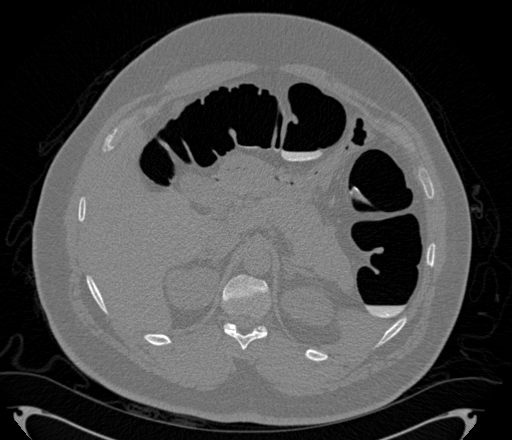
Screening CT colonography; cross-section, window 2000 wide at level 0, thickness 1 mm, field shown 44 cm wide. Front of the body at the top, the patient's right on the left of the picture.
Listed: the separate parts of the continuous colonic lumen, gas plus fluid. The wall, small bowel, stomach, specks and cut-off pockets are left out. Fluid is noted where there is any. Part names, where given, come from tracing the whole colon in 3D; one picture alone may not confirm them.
Pixels: a box is [left, top, right, bottom], an outline [x, y, x, y, ...], a point [x, y].
The fluid lies against the posterior wall of the bowel, so the patient is supine (lying on the back).
The slice lies about 15 cm above the top of the iliac crests. Colon lumen: 4 pieces.
Hepatic flexure, on the patient's right, at outline [153, 139, 155, 139, 166, 151, 172, 163, 173, 174, 171, 177, 167, 178, 168, 184, 166, 185, 158, 183, 150, 178, 143, 171, 140, 164, 144, 148]: 2.5 cm wide. Transverse colon near the hepatic flexure, across the midline, at outline [299, 83, 311, 85, 336, 100, 345, 115, 338, 139, 315, 158, 283, 157, 275, 146, 276, 119, 269, 147, 240, 144, 237, 132, 229, 127, 227, 133, 233, 147, 222, 155, 212, 148, 216, 159, 205, 166, 195, 160, 183, 138, 188, 162, 158, 135, 196, 100, 203, 105, 205, 98, 220, 87, 230, 92, 251, 84, 259, 96, 266, 90, 275, 98, 276, 118, 281, 115, 278, 148, 282, 149, 288, 124, 299, 122, 288, 97, 289, 89]: 4.0 cm wide, 5% of it is fluid, tagged bright, near 440 HU, up to 12 mm deep, fluid at [276, 147, 324, 160]. Transverse colon, on the patient's left, at [349, 150, 412, 211]: 3.9 cm wide, gas-filled; some tagged residue lies along the wall. Descending colon, on the patient's left, at [352, 214, 421, 317]: 3.8 cm wide, 10% of it is fluid, tagged bright, near 430 HU, up to 12 mm deep, fluid at [366, 304, 404, 317].
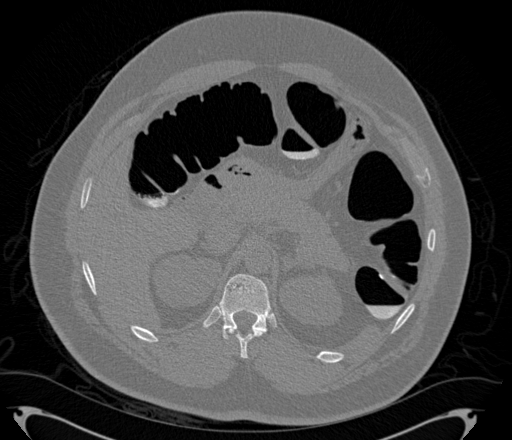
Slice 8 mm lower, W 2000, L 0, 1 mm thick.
The open lumen of the colon shows in 6 places.
Transverse colon running into the hepatic flexure, on the patient's right, at outline [223, 82, 231, 90, 236, 84, 249, 82, 266, 94, 276, 134, 267, 144, 246, 143, 237, 135, 237, 148, 220, 155, 210, 168, 204, 168, 194, 155, 199, 167, 196, 172, 189, 171, 173, 153, 173, 160, 186, 175, 185, 181, 168, 191, 165, 200, 166, 191, 141, 170, 157, 189, 151, 196, 159, 198, 160, 205, 142, 202, 129, 174, 139, 133, 147, 135, 150, 124, 162, 119, 167, 111, 175, 117, 178, 103, 189, 97, 198, 95, 203, 102, 203, 94]: 4.9 cm wide, a little fluid, tagged bright, near 360 HU, up to 13 mm deep, fluid at [137, 193, 160, 207]. Transverse colon, on the patient's left, at outline [289, 129, 293, 130, 312, 149, 317, 147, 317, 154, 315, 156, 307, 158, 292, 158, 287, 156, 283, 152, 282, 142, 285, 133]: 2.0 cm wide, fluid fills about 40%, tagged (440 HU), up to 10 mm deep, fluid at [283, 147, 318, 158]. Transverse colon, on the patient's left, at outline [298, 82, 314, 85, 332, 98, 337, 110, 341, 108, 343, 111, 344, 126, 341, 134, 324, 146, 320, 146, 298, 122, 289, 106, 287, 92]: 3.4 cm wide. Transverse colon, on the patient's left, at [348, 151, 412, 220]: 4.7 cm wide. Descending colon, on the patient's left, at outline [362, 267, 371, 268, 377, 272, 377, 276, 403, 299, 402, 306, 394, 315, 387, 318, 379, 318, 374, 316, 366, 307, 366, 303, 356, 287, 357, 272]: 2.8 cm wide, about 25% fluid, tagged (400 HU), up to 14 mm deep, fluid at [366, 303, 402, 318]. Descending colon, on the patient's left, at outline [408, 220, 414, 222, 420, 239, 417, 260, 405, 262, 409, 266, 416, 267, 414, 283, 402, 279, 392, 271, 384, 258, 383, 253, 386, 248, 384, 243, 374, 244, 371, 241, 371, 237, 377, 232, 397, 222]: 3.0 cm wide.
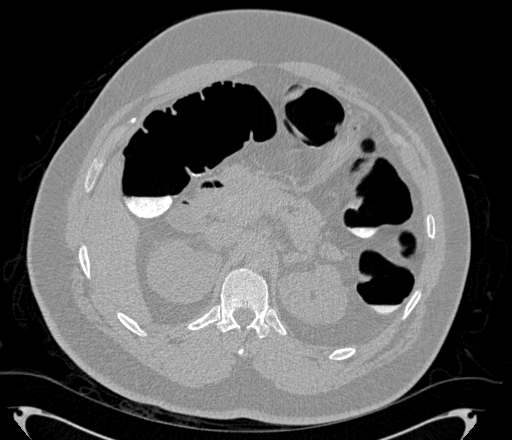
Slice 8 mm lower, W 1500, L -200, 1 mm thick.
6 separate pieces of colon lumen.
Transverse colon running into the hepatic flexure, on the patient's right, at outline [217, 82, 231, 82, 233, 88, 238, 83, 253, 86, 272, 111, 273, 135, 258, 141, 250, 129, 242, 146, 211, 168, 204, 165, 203, 171, 194, 172, 185, 165, 189, 179, 168, 208, 154, 217, 137, 216, 124, 199, 125, 148, 139, 129, 145, 134, 149, 132, 144, 121, 152, 112, 165, 113, 169, 108, 175, 116, 173, 105, 178, 100, 198, 93, 204, 101, 202, 91]: 5.5 cm wide, 10% of it is fluid, tagged bright, near 570 HU, up to 21 mm deep, fluid at [124, 194, 175, 218]. Transverse colon, on the patient's left, at [286, 88, 343, 145]: 3.9 cm wide. Transverse colon, on the patient's left, at outline [379, 158, 391, 165, 406, 186, 412, 208, 409, 217, 402, 222, 379, 224, 371, 235, 362, 237, 349, 229, 345, 223, 345, 213, 349, 209, 357, 212, 364, 202, 364, 196, 358, 195, 357, 188]: 3.9 cm wide, fluid fills about 5%, tagged bright, near 510 HU, up to 10 mm deep, fluid at [349, 226, 375, 237]. Descending colon, on the patient's left, at outline [366, 251, 379, 254, 391, 264, 406, 269, 412, 275, 413, 283, 410, 291, 398, 306, 390, 311, 381, 312, 374, 309, 357, 289, 358, 284, 373, 278, 371, 274, 360, 270, 360, 258]: 3.2 cm wide, fluid fills about 10%, contrast-tagged, about 350 HU, up to 8 mm deep, fluid at [371, 304, 398, 312]. Transverse colon, on the patient's left, at [363, 140, 373, 151]: 0.8 cm wide. Descending colon, on the patient's left, at [400, 232, 414, 256]: 1.1 cm wide.